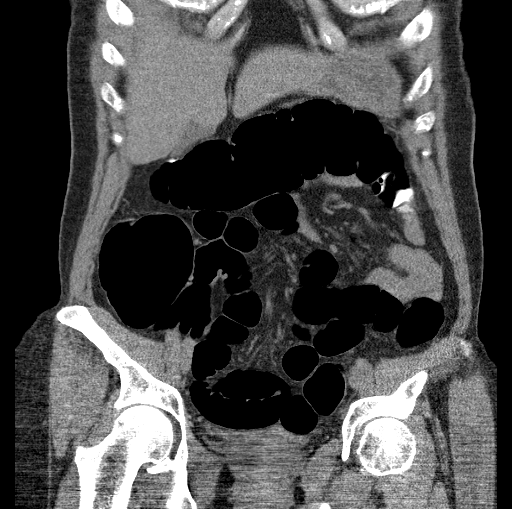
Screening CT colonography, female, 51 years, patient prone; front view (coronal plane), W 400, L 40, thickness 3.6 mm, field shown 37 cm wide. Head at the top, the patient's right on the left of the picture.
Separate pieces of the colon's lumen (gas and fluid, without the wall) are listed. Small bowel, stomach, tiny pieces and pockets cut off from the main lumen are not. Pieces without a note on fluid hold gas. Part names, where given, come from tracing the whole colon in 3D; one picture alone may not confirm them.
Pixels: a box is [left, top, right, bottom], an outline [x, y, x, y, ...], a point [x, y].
The open lumen of the colon shows in 5 places.
| Part | Side | Place | Width | Content |
| --- | --- | --- | --- | --- |
| cecum-ascending junction | on the patient's right | [100, 216, 192, 327] | 5.5 cm | gas |
| transverse colon | across the midline | outline [312, 100, 345, 107, 352, 116, 372, 116, 396, 155, 410, 197, 392, 203, 376, 186, 391, 169, 367, 181, 358, 172, 359, 158, 353, 172, 329, 172, 324, 163, 313, 177, 300, 171, 301, 183, 293, 188, 229, 209, 198, 209, 188, 201, 179, 206, 171, 200, 167, 174, 166, 197, 156, 193, 155, 177, 197, 148, 221, 141, 233, 163, 233, 136, 243, 123, 267, 115, 277, 121, 281, 110, 288, 110, 293, 123, 292, 110] | 4.9 cm | gas, with bright residue at its wall |
| cecum | on the patient's right | outline [194, 286, 202, 286, 206, 290, 204, 297, 206, 320, 201, 329, 194, 333, 192, 331, 194, 327, 193, 323, 190, 324, 188, 329, 183, 329, 183, 320, 181, 317, 174, 324, 170, 323, 158, 326, 160, 319, 166, 311, 178, 301, 183, 293] | 2.0 cm | gas |
| sigmoid colon | on the patient's left | [304, 365, 343, 413] | 2.5 cm | gas |
| sigmoid colon near the descending colon | on the patient's left | [399, 299, 442, 343] | 2.5 cm | gas |